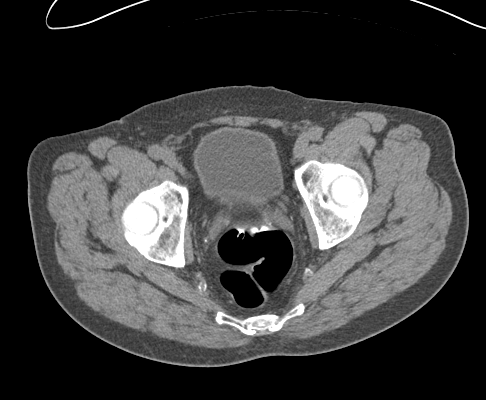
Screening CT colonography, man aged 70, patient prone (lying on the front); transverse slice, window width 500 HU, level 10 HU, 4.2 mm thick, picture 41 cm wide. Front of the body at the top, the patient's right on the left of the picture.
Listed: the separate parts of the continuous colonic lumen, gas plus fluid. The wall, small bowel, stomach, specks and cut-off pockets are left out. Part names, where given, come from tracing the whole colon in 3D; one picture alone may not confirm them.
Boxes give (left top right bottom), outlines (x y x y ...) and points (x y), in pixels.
The slice lies about 13 cm below the iliac crests. Colon lumen: 2 pieces.
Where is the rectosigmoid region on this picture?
Rectum near the sigmoid colon, near the midline, outline (232 231 236 231 237 239 242 234 241 241 246 235 255 241 259 234 263 233 280 232 285 236 291 249 290 263 274 285 264 286 255 275 255 267 266 259 264 254 240 262 228 260 221 254 219 244 223 237), 2.3 cm wide, gas-filled; some tagged residue lies along the wall; near the midline, outline (227 273 245 274 252 286 260 295 260 302 252 306 239 303 234 293 227 288 222 281 223 275), 1.8 cm wide, gas-filled, no fluid.